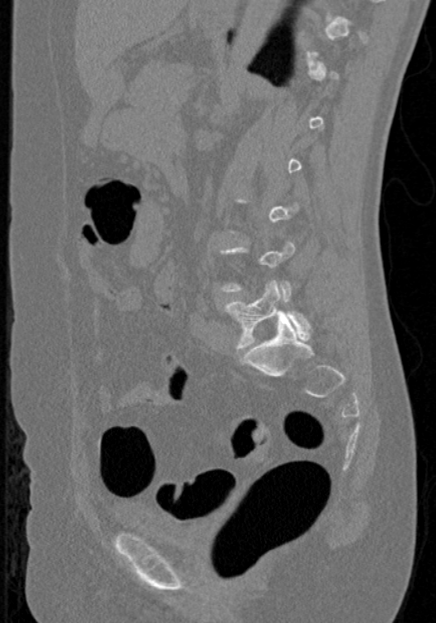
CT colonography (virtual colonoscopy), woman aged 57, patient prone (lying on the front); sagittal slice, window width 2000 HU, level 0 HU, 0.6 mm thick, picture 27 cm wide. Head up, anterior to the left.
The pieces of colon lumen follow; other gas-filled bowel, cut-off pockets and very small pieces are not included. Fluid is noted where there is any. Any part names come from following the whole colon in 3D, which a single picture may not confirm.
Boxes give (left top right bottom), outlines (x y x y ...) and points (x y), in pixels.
The plane lies 2 cm left of the midline. Colon lumen: 6 pieces.
Transverse colon at (85 180 139 243): 2.5 cm wide. Sigmoid colon at (98 427 154 497): 3.2 cm wide, almost all gas. Sigmoid colon at outline (215 469 230 473 234 484 222 502 204 515 179 518 158 502 157 494 161 487 174 486 172 502 175 503 180 498 185 484 190 486 197 476): 2.1 cm wide. Rectum at outline (291 462 311 462 324 469 329 480 324 506 310 526 295 538 266 550 237 575 220 575 213 561 219 532 256 481): 4.2 cm wide. Sigmoid colon at (232 420 255 456): 1.2 cm wide. Sigmoid colon at (285 412 322 448): 1.9 cm wide.